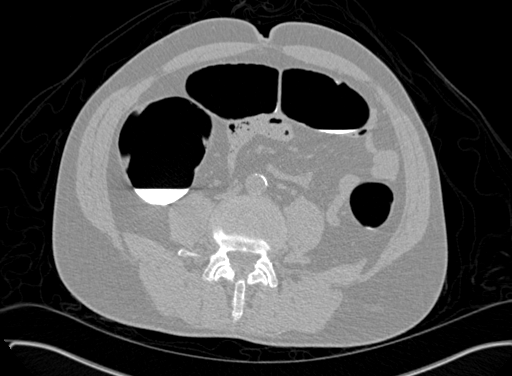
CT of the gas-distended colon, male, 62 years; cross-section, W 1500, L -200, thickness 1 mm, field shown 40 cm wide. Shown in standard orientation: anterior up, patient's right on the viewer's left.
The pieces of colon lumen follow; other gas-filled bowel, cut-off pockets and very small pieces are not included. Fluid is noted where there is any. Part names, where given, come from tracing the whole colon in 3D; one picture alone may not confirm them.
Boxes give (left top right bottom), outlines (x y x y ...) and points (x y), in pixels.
Position: supine (face up), as the fluid layers on the back side.
The slice lies about 2 cm above the top of the iliac crests. The open lumen of the colon shows in 4 places.
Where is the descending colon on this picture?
On the patient's left, (350 183 392 226), 3.0 cm wide.
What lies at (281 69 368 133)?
Transverse colon, 4.0 cm wide, a little fluid, contrast-tagged, about 1100 HU, up to 4 mm deep, fluid at (328 129 350 133).
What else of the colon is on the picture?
Upper cecum or lowest ascending colon, on the patient's right, (119 97 211 204), 5.7 cm wide, 10% of it is fluid, contrast-tagged, about 1260 HU, up to 14 mm deep, fluid at (135 187 187 204).
Transverse colon, near the midline, (186 64 277 118), 4.2 cm wide.
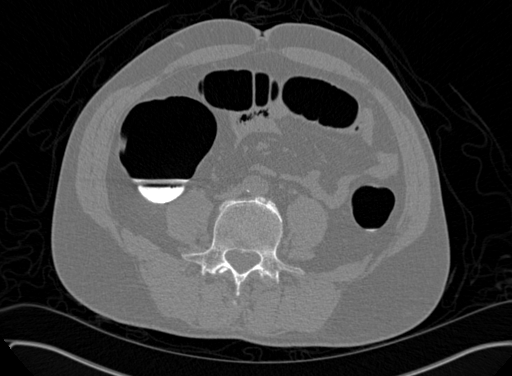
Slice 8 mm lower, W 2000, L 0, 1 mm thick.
5 separate pieces of colon lumen.
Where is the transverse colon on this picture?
Near the midline, (203 70 251 110), 3.0 cm wide; near the midline, (256 73 268 105), 1.1 cm wide; on the patient's left, (283 77 357 127), 3.0 cm wide.
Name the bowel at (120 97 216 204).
Upper cecum or lowest ascending colon, 6.2 cm wide, 15% of it is fluid, contrast-tagged, about 1120 HU, up to 21 mm deep, fluid at (134 178 188 204).
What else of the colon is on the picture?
Descending colon, on the patient's left, (352 186 394 227), 2.9 cm wide.
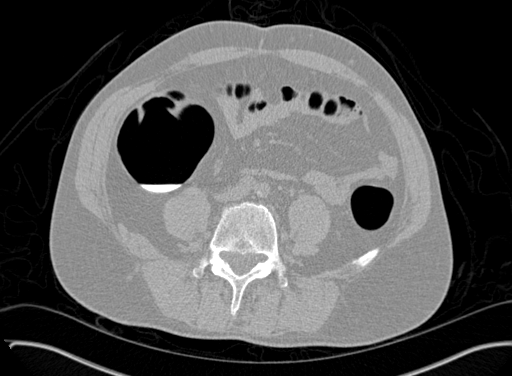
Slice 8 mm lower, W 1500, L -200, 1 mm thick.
4 separate pieces of colon lumen.
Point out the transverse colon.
On the patient's left, (309 93 320 107), 0.9 cm wide; on the patient's left, (325 101 335 113), 0.7 cm wide.
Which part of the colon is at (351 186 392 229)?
Sigmoid-descending junction, 3.0 cm wide.
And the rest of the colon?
Upper cecum or lowest ascending colon, on the patient's right, (117 97 213 192), 5.7 cm wide, fluid fills about 5%, tagged (1110 HU), up to 8 mm deep, fluid at (140 183 181 192).